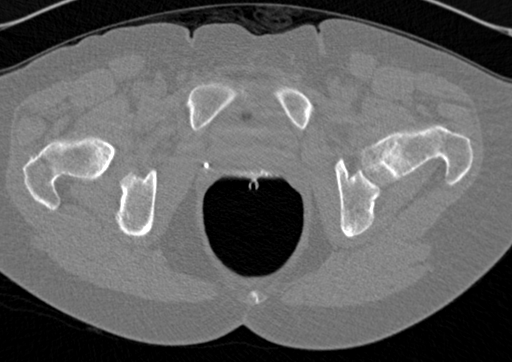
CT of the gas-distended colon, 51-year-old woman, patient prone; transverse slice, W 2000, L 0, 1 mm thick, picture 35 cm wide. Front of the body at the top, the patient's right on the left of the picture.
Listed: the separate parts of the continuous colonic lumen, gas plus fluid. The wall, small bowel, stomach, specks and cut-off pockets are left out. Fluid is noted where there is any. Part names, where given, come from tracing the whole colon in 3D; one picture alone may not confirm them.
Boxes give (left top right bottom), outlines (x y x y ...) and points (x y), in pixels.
Height: about 17 cm below the iliac crests. Colon lumen: one piece.
1. Rectum, across the midline: (203 179 302 275); 5.8 cm wide; gas, with bright residue at its wall.